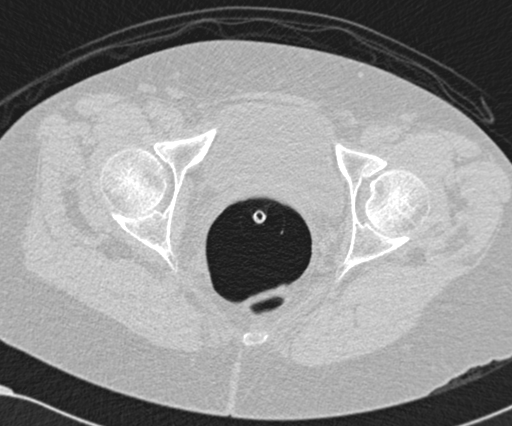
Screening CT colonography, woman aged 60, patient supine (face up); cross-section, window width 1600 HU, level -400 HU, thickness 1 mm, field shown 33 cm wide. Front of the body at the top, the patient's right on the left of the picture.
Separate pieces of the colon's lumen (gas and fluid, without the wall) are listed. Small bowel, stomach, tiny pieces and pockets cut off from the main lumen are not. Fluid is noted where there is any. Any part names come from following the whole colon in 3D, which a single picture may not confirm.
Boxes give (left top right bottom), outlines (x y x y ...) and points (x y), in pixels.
The slice lies about 14 cm below the iliac crests. Colon lumen: 2 pieces.
1. Rectum, near the midline: (207 199 310 300); 5.8 cm wide.
2. Rectum near the sigmoid colon, near the midline: (253 298 280 310); 0.5 cm wide.
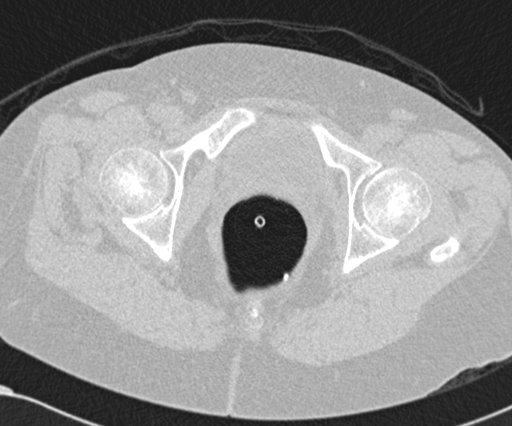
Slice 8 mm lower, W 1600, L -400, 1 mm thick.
Colon lumen: one piece.
1. Rectum, near the midline: (223 196 306 289); 5.1 cm wide.
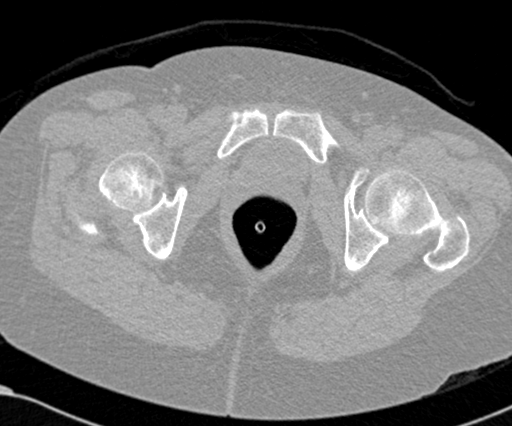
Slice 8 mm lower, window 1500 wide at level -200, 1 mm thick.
Colon lumen: one piece.
1. Rectum, near the midline: (233 197 295 268); 3.5 cm wide.